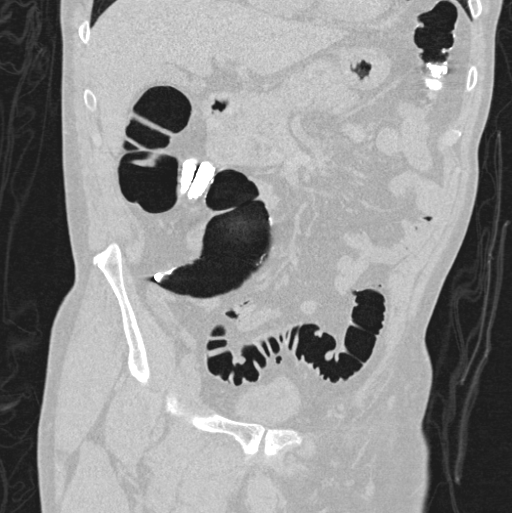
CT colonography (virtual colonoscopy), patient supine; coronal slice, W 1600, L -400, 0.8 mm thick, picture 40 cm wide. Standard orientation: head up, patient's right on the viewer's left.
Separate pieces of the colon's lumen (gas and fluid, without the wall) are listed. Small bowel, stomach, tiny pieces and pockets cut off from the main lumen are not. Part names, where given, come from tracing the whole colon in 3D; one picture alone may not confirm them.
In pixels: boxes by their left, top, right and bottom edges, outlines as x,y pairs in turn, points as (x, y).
Colon lumen: 10 pieces.
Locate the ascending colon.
On the patient's right, (l=119, t=152, r=177, b=212), 3.3 cm wide, gas only; hepatic flexure running into the ascending colon, on the patient's right, outline (131,121,136,121,151,130,157,131,168,136,168,142,164,146,155,147,148,147,138,142,132,137,128,136,126,133,127,127), 1.4 cm wide, filled with gas; ascending colon near the cecum, on the patient's right, (l=181, t=160, r=213, b=197), 2.1 cm wide, fluid-filled, almost no gas, tagged (3020 HU).
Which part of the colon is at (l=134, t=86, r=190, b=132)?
Hepatic flexure, 3.0 cm wide, filled with gas.
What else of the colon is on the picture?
Cecum near the ascending colon, on the patient's right, outline (225,170,241,173,254,184,257,195,252,200,261,202,268,216,268,245,254,262,256,268,237,287,203,297,178,293,150,280,153,277,161,284,179,267,199,260,209,221,237,207,213,209,206,202,215,176), 4.6 cm wide, gas, with bright residue at its wall.
Sigmoid colon, on the patient's right, (l=208, t=340, r=225, b=349), 0.6 cm wide, gas only.
Sigmoid colon, near the midline, outline (249,346,254,346,263,356,265,362,264,366,261,367,257,360,254,358,252,359,252,365,257,372,257,378,255,380,249,380,242,376,241,382,235,384,235,373,233,370,228,374,226,379,223,379,221,374,214,374,210,371,208,359,226,352,230,353,231,364,234,367,237,364,243,365,246,361,246,358,242,354,243,350,245,347), 1.6 cm wide, gas-filled, no fluid.
Sigmoid colon, near the midline, (l=269, t=338, r=278, b=352), 0.5 cm wide, filled with gas.
Sigmoid colon near the descending colon, on the patient's left, outline (365,290,380,294,384,307,381,327,373,335,375,339,371,351,364,361,358,360,361,366,346,378,339,376,332,381,327,376,325,379,320,368,314,368,314,362,306,360,303,353,298,358,299,330,304,325,314,325,318,328,313,331,315,337,321,338,323,333,332,337,335,344,324,353,326,361,333,357,337,362,340,353,351,355,345,344,347,331,350,326,362,328,353,321,353,309,359,304,354,292), 2.2 cm wide, gas-filled, no fluid.
Left colic (splenic) flexure running into the transverse colon, on the patient's left, outline (441,1,447,1,455,7,456,17,453,28,449,32,452,38,451,45,439,50,446,53,442,60,445,62,443,65,446,71,440,77,431,77,422,57,424,49,415,42,415,33,418,28,422,29,425,26,419,16,433,9), 2.3 cm wide, fluid fills about 15%, tagged (820 HU), fluid at (l=424, t=60, r=446, b=77).